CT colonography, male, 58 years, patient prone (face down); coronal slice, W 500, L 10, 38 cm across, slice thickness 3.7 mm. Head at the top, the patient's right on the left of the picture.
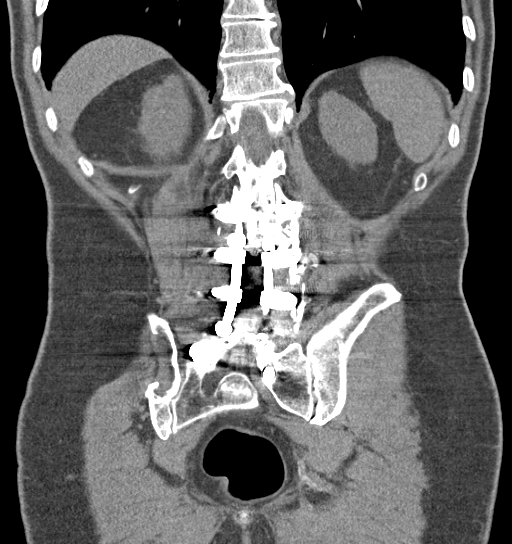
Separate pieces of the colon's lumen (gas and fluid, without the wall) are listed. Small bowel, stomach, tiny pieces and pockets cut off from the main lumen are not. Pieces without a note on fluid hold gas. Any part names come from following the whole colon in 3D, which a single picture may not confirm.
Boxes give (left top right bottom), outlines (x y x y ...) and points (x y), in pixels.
Colon lumen: one piece.
1. Rectum, near the midline: (205 432 282 497); 3.9 cm wide.